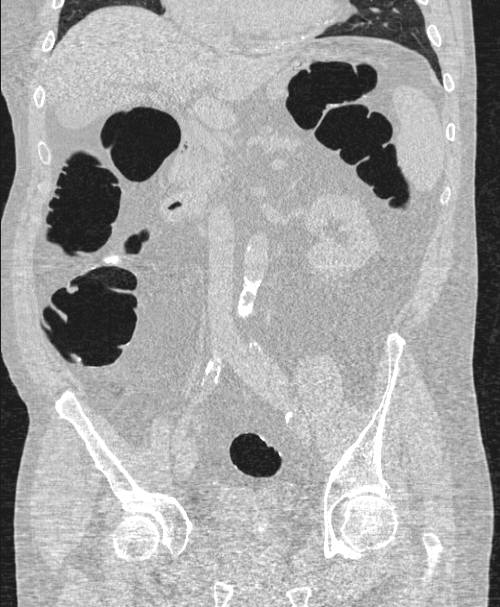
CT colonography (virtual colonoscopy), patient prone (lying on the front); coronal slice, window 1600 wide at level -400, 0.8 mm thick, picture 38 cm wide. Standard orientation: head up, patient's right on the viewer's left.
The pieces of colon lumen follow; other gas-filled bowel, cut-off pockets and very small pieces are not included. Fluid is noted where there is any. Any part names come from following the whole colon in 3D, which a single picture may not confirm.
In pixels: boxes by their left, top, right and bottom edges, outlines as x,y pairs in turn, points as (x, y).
The open lumen of the colon shows in 6 places.
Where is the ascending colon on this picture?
On the patient's right, (l=43, t=267, r=136, b=365), 4.8 cm wide.
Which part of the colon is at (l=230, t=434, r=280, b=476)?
Sigmoid colon near the rectum, 2.7 cm wide.
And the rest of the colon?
Transverse colon, on the patient's right, (l=47, t=153, r=120, b=255), 4.5 cm wide.
Transverse colon near the right colic (hepatic) flexure, on the patient's right, (l=101, t=107, r=180, b=180), 4.5 cm wide.
Descending colon running into the splenic flexure, on the patient's left, outline (318,62,348,64,356,75,357,66,367,65,375,71,376,81,374,87,355,99,327,102,315,125,304,128,286,105,288,86,300,71,305,70,309,74,311,65), 3.1 cm wide.
Descending colon, on the patient's left, outline (347,105,362,105,366,107,367,119,372,113,378,113,390,124,391,135,381,147,393,146,396,166,406,184,408,196,400,206,390,204,394,195,380,197,374,185,358,174,357,166,367,161,369,154,350,164,340,155,340,147,328,147,316,137,315,131,328,112), 3.3 cm wide.